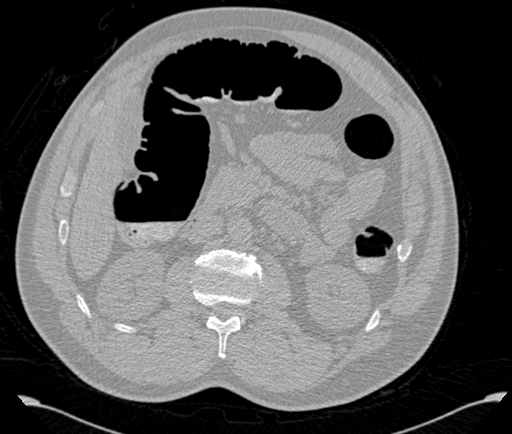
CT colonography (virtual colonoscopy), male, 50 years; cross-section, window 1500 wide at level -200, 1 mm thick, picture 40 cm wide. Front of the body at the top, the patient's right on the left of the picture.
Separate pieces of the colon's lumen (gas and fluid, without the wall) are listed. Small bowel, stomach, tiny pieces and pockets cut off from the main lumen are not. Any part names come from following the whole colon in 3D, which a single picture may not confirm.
Pixels: a box is [left, top, right, bottom], an outline [x, y, x, y, ...], a point [x, y].
The fluid lies against the back wall of the bowel, so the patient is supine (lying on the back).
Level: about 9 cm above the top of the iliac crests. The open lumen of the colon shows in 3 places.
| Part | Side | Place | Width | Content |
| --- | --- | --- | --- | --- |
| transverse colon running into the right colic (hepatic) flexure | across the midline | outline [206, 39, 294, 47, 294, 58, 315, 58, 332, 69, 340, 93, 323, 109, 280, 108, 275, 103, 280, 85, 248, 104, 236, 103, 230, 88, 225, 93, 221, 87, 217, 101, 205, 102, 164, 85, 164, 91, 199, 109, 171, 107, 173, 113, 203, 116, 208, 124, 205, 174, 180, 231, 166, 241, 134, 247, 114, 227, 114, 199, 117, 189, 132, 181, 140, 194, 140, 175, 159, 179, 135, 163, 137, 151, 147, 150, 142, 132, 151, 123, 144, 119, 148, 88, 167, 56] | 4.8 cm | about 10% fluid, near 130 HU, up to 23 mm deep, fluid at [197, 96, 218, 102], [235, 100, 252, 104] and [114, 219, 185, 247] |
| transverse colon | on the patient's left | [345, 115, 392, 158] | 3.3 cm | no fluid |
| descending colon | on the patient's left | [356, 227, 391, 270] | 2.1 cm | 30% of it is fluid, near 130 HU, up to 12 mm deep, fluid at [358, 256, 384, 270] |